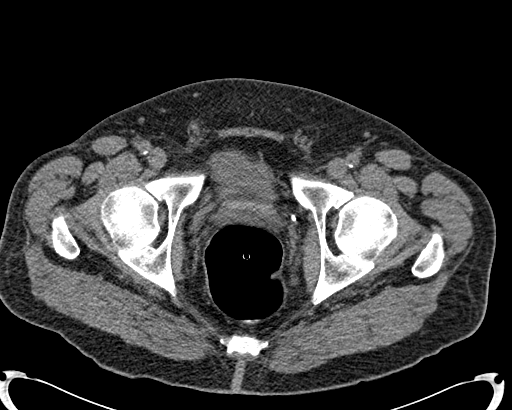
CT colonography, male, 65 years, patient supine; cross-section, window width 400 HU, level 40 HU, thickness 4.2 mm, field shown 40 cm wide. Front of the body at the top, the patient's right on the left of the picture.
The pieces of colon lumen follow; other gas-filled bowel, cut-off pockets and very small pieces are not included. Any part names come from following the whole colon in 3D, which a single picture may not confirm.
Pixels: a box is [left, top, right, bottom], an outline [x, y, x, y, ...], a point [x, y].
Height: about 15 cm below the iliac crests. One piece of colon lumen.
| Part | Side | Place | Width | Content |
| --- | --- | --- | --- | --- |
| rectum | near the midline | [206, 228, 281, 317] | 5.0 cm | gas only |